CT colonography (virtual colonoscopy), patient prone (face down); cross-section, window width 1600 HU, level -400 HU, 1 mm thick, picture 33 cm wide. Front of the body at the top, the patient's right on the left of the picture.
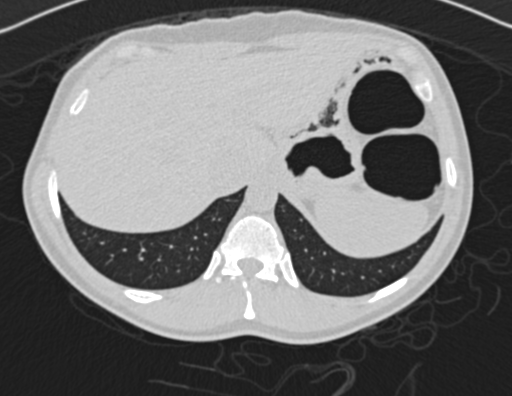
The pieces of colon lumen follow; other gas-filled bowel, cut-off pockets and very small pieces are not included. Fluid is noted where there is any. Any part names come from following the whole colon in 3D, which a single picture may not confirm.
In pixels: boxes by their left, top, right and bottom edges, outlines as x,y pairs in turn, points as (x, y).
Height: about 16 cm above the iliac crests. The open lumen of the colon shows in 2 places.
Left colic (splenic) flexure, on the patient's left, at (l=348, t=71, r=423, b=133): 3.7 cm wide. Descending colon near the left colic (splenic) flexure, on the patient's left, at (l=362, t=135, r=440, b=199): 4.0 cm wide.